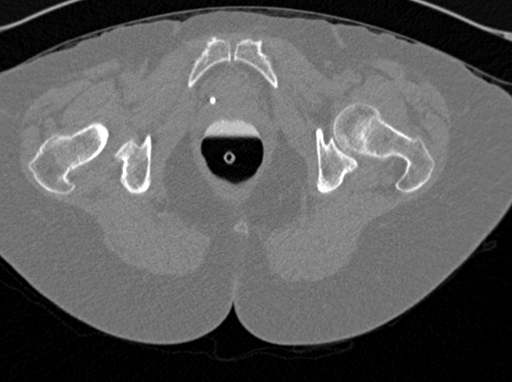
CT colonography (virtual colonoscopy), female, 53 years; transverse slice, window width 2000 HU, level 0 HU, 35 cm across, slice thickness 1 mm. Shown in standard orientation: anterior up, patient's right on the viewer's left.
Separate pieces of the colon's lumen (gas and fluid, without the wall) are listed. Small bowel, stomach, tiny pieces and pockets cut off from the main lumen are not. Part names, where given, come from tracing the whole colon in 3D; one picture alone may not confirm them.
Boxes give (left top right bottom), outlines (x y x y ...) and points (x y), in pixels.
Position: prone, as the fluid layers on the front side.
The slice lies about 16 cm below the iliac crests. Colon lumen: one piece.
1. Rectum: (202 119 262 181); 3.9 cm wide; fluid fills about 30%, contrast-tagged, about 480 HU, up to 14 mm deep, fluid at (204 119 260 139).